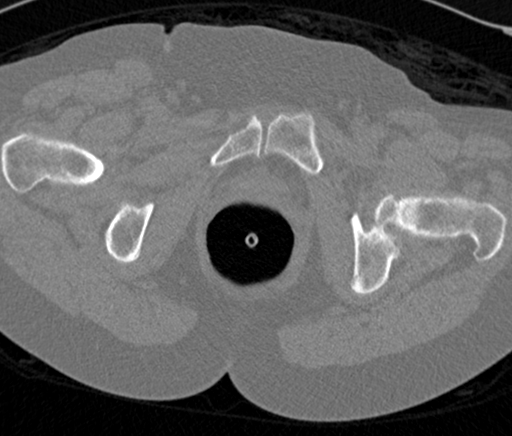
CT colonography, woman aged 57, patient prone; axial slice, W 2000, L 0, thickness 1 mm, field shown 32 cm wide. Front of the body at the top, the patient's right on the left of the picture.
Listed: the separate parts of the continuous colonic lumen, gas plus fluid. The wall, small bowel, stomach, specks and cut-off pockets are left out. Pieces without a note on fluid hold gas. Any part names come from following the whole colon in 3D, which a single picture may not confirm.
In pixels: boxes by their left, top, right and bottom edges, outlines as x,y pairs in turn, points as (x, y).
Height: about 16 cm below the iliac crests. Colon lumen: one piece.
| Part | Side | Place | Width |
| --- | --- | --- | --- |
| rectum | near the midline | (l=207, t=205, r=293, b=283) | 4.7 cm |